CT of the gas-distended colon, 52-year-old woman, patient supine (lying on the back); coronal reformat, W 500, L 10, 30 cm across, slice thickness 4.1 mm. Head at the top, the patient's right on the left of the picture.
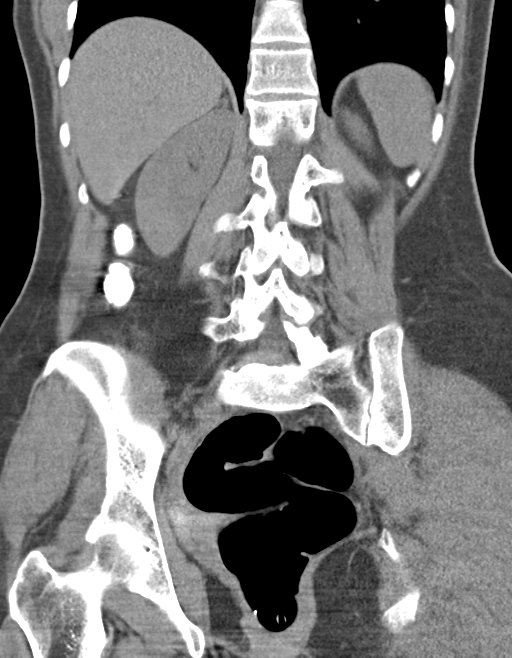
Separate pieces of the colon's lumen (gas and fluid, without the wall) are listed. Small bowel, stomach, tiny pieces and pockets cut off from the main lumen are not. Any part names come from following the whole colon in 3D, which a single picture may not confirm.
Pixels: a box is [left, top, right, bottom], an outline [x, y, x, y, ...], a point [x, y].
5 separate pieces of colon lumen.
1. Colon, on the patient's right: [106, 266, 130, 301]; 1.4 cm wide; filled with fluid, tagged bright, near 2830 HU.
2. Colon, on the patient's right: [117, 229, 130, 249]; 0.7 cm wide; filled with fluid, tagged (1080 HU).
3. Colon, near the midline: [184, 415, 280, 511]; 2.5 cm wide; gas only.
4. Colon, near the midline: outline [307, 491, 344, 498, 352, 508, 353, 523, 346, 533, 317, 551, 299, 550, 298, 555, 306, 561, 297, 576, 295, 591, 285, 591, 294, 611, 292, 615, 289, 606, 278, 605, 269, 623, 272, 628, 260, 619, 259, 607, 254, 608, 249, 601, 241, 577, 225, 563, 221, 539, 241, 521, 262, 519, 293, 508]; 4.0 cm wide; gas only.
5. Colon: [277, 430, 351, 489]; 2.9 cm wide; no fluid.